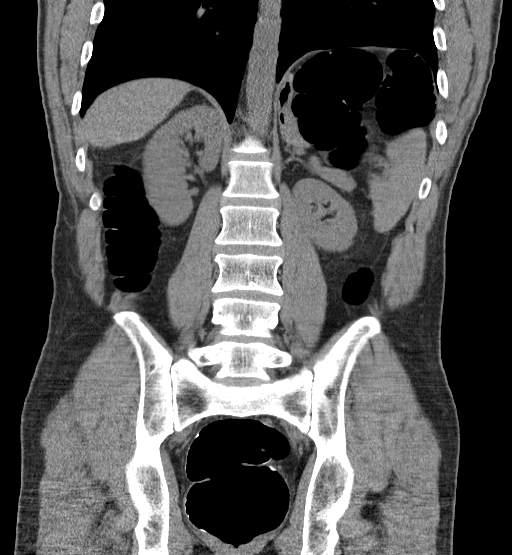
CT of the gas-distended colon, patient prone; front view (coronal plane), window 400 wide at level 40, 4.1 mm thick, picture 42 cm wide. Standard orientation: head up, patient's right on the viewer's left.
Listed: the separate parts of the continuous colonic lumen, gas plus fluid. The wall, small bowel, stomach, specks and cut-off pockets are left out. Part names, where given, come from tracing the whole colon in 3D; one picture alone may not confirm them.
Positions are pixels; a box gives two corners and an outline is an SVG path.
Colon lumen: 6 pieces.
| Part | Side | Place | Width | Content |
| --- | --- | --- | --- | --- |
| hepatic flexure running into the ascending colon | on the patient's right | x1=105 y1=175 x2=156 y2=274 | 2.9 cm | gas only |
| upper cecum or lowest ascending colon | on the patient's right | x1=119 y1=277 x2=145 y2=288 | 0.9 cm | filled with gas |
| rectum near the sigmoid colon | near the midline | x1=187 y1=420 x2=287 y2=544 | 5.7 cm | gas-filled; some tagged residue lies along the wall |
| descending colon near the splenic flexure | on the patient's left | x1=293 y1=50 x2=381 y2=150 | 4.0 cm | filled with gas |
| descending colon | on the patient's left | x1=347 y1=278 x2=366 y2=300 | 1.3 cm | gas-filled, no fluid |
| splenic flexure running into the transverse colon | on the patient's left | x1=377 y1=52 x2=433 y2=131 | 3.5 cm | filled with gas |